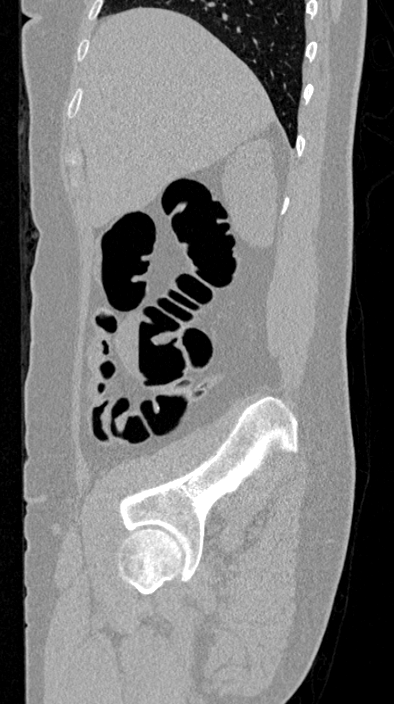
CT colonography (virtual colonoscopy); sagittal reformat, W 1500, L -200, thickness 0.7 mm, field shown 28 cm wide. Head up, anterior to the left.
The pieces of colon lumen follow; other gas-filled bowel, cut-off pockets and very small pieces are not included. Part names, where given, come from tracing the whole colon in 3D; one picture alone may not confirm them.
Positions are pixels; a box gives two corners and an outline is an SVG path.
Patient prone: fluid settles along the anterior wall.
The plane lies 7 cm right of the midline. 6 separate pieces of colon lumen.
Transverse colon at x1=102 y1=212 x2=154 y2=311: 2.9 cm wide, gas only. Cecum at outline M147 307L158 309L178 324L176 329L160 331L149 340L155 346H164L176 339L172 345L180 351L184 362L180 377L154 385H146L149 379L141 371L138 375L127 371L117 349L121 340L117 334L123 322L154 323L144 312Z: 2.6 cm wide, about 30% fluid, untagged (30 HU), up to 17 mm deep, fluid at x1=117 y1=321 x2=140 y2=375. Cecum at outline M163 298L189 313L191 315L189 319L183 320L180 317L166 311L163 307L158 304L159 299Z: 0.7 cm wide, gas-filled, no fluid. Ascending colon near the cecum at outline M182 179L202 184L210 199L218 201L225 210L226 217H216L215 222L229 226L224 234L231 235L234 241L230 249L235 266L230 281L223 286H214L196 272L199 268L188 255L189 243L180 241L173 229L172 218L183 212L188 202L179 201L168 214L162 205L169 185Z: 2.9 cm wide, gas only. Cecum near the ascending colon at x1=169 y1=290 x2=197 y2=308: 0.5 cm wide, gas only. Cecum near the ascending colon at outline M182 274L192 276L209 289L211 292L210 299L205 303H200L180 289L178 287V283L176 280Z: 1.2 cm wide, gas-filled, no fluid.